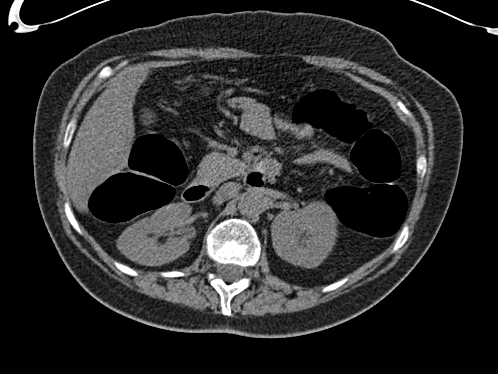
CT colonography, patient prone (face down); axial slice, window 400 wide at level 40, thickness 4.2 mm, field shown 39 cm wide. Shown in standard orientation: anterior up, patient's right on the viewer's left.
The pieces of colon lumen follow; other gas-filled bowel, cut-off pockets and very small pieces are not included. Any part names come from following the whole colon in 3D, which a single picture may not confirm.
Positions are pixels; a box gives two corners and an outline is an SVG path.
The slice lies about 12 cm above the iliac crests. 5 separate pieces of colon lumen.
| Part | Side | Place | Width | Content |
| --- | --- | --- | --- | --- |
| right colic (hepatic) flexure running into the ascending colon | on the patient's right | x1=90 y1=174 x2=173 y2=221 | 3.4 cm | gas only |
| transverse colon running into the right colic (hepatic) flexure | on the patient's right | x1=130 y1=136 x2=186 y2=183 | 2.8 cm | filled with gas |
| transverse colon | on the patient's left | outline M319 93L332 95L339 106L352 107L351 113L362 114L364 123L369 126L361 133L348 138L324 124L310 121L300 112V107L310 96Z | 2.4 cm | filled with gas |
| descending colon | on the patient's left | x1=330 y1=185 x2=406 y2=235 | 3.2 cm | gas-filled, no fluid |
| transverse colon | on the patient's left | x1=352 y1=130 x2=399 y2=180 | 3.0 cm | filled with gas |